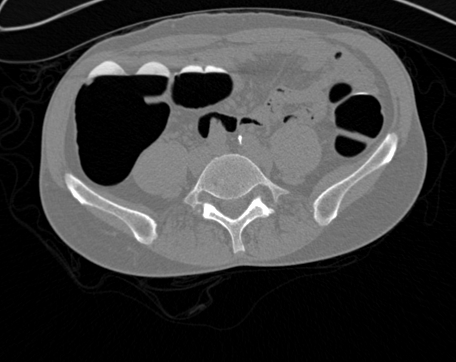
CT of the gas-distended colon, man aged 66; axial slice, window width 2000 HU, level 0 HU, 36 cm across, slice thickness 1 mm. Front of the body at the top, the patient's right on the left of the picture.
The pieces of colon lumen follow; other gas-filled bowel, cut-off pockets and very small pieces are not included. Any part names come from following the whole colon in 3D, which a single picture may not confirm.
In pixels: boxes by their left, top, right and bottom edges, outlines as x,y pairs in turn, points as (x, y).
Patient prone (lying on the front): fluid settles along the front wall.
Height: about 2 cm below the top of the iliac crests. The open lumen of the colon shows in 4 places.
1. Transverse colon, upper cecum or lowest ascending colon and cecum, joined on this picture, on the patient's right: outline (105,61,115,62,128,72,148,62,158,62,172,73,187,66,212,66,226,71,231,89,213,103,184,106,173,98,175,76,167,76,161,93,142,96,147,105,168,106,163,129,138,154,122,180,105,185,92,180,82,167,75,111,80,89,94,81,89,76,91,70); 5.8 cm wide; fluid fills about 10%, tagged bright, near 660 HU, fluid at (l=89, t=61, r=226, b=79).
2. Junction of the sigmoid and descending colon, on the patient's left: (l=330, t=84, r=350, b=101); 1.1 cm wide; gas only.
3. Junction of the sigmoid and descending colon, on the patient's left: (l=335, t=95, r=382, b=137); 2.8 cm wide; gas, with bright residue at its wall.
4. Descending colon, on the patient's left: (l=335, t=136, r=364, b=155); 1.4 cm wide; filled with gas.